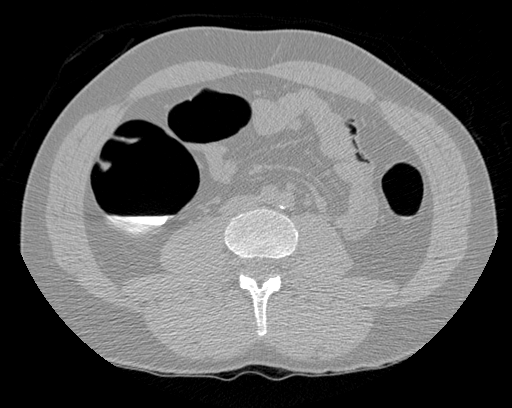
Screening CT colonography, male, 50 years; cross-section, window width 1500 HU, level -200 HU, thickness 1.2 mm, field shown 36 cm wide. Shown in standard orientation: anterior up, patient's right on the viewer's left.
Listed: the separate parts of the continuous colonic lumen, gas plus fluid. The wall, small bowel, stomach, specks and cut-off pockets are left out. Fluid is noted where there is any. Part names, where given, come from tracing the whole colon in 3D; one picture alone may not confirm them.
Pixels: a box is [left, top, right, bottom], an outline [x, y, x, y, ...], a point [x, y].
The fluid lies against the posterior wall of the bowel, so the patient is supine (face up).
The slice lies about 3 cm above the iliac crests. Colon lumen: 3 pieces.
1. Cecum-ascending junction, on the patient's right: [91, 120, 199, 232]; 5.7 cm wide; fluid fills about 10%, tagged bright, near 540 HU, up to 14 mm deep, fluid at [107, 213, 170, 232].
2. Transverse colon, on the patient's right: [168, 90, 250, 142]; 3.4 cm wide.
3. Descending colon, on the patient's left: [382, 163, 422, 214]; 2.7 cm wide.